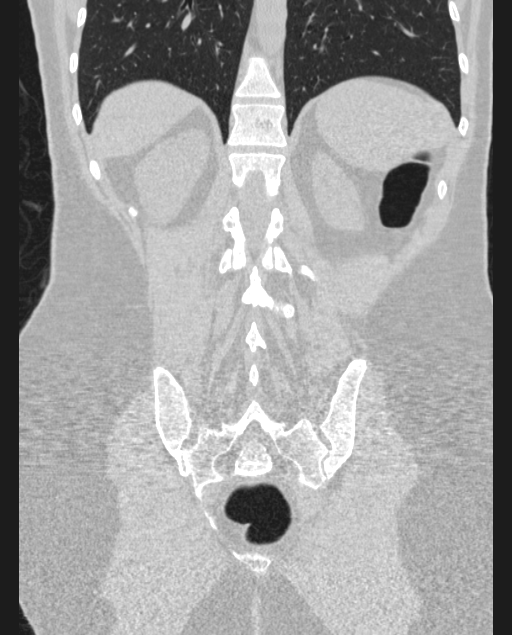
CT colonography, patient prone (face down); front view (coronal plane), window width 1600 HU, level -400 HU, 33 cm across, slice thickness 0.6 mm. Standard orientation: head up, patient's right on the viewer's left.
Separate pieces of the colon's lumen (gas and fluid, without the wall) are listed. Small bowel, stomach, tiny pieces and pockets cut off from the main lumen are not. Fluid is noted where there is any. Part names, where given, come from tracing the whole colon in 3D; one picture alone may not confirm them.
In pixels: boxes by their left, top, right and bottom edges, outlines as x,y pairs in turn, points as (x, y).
Colon lumen: 2 pieces.
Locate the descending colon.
On the patient's left, (l=380, t=163, r=427, b=226), 2.4 cm wide.
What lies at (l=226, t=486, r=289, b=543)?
Rectum, 2.6 cm wide.